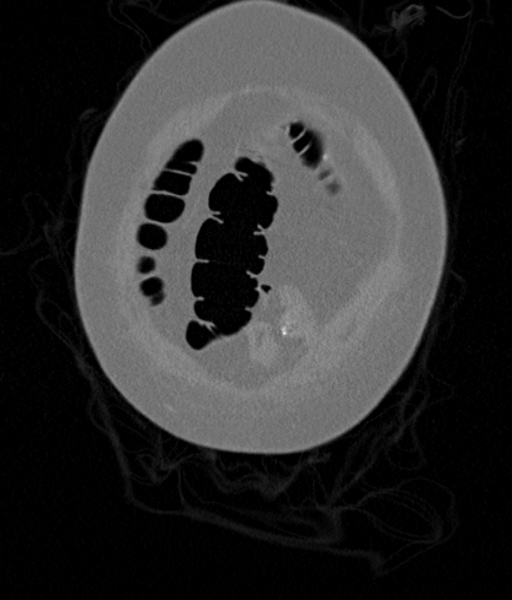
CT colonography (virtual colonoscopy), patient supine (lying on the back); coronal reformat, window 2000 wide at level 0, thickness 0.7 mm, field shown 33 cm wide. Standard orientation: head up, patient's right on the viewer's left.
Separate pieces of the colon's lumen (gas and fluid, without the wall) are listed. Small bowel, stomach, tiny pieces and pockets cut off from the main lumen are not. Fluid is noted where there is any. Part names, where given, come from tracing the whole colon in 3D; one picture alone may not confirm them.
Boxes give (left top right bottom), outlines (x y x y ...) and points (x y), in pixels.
Colon lumen: 9 pieces.
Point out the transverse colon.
On the patient's right, (139 225 165 248), 1.5 cm wide; on the patient's right, (140 258 153 271), 0.8 cm wide; on the patient's right, (142 279 161 302), 1.0 cm wide; on the patient's right, (145 194 183 221), 1.8 cm wide; near the midline, outline (242 158 266 169 271 178 265 193 276 200 269 224 258 222 259 230 252 232 263 236 267 249 257 255 263 260 258 273 245 270 256 281 257 298 244 307 249 319 235 332 215 334 197 349 187 340 191 321 213 335 217 327 195 311 195 303 205 298 194 295 192 270 210 262 197 257 197 237 209 218 223 224 214 215 221 212 209 206 210 193 226 174 240 182 241 175 248 176 236 168), 3.3 cm wide; near the midline, (290 124 302 136), 0.7 cm wide; on the patient's left, outline (306 131 308 131 315 137 317 146 319 147 318 159 316 162 307 162 305 156 303 155 309 149 311 145 310 141 298 151 295 149 294 146 295 142 299 140 305 134), 0.9 cm wide.
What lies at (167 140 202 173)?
Right colic (hepatic) flexure, 1.2 cm wide.
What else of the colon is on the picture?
Right colic (hepatic) flexure, on the patient's right, (155 172 190 194), 1.3 cm wide.